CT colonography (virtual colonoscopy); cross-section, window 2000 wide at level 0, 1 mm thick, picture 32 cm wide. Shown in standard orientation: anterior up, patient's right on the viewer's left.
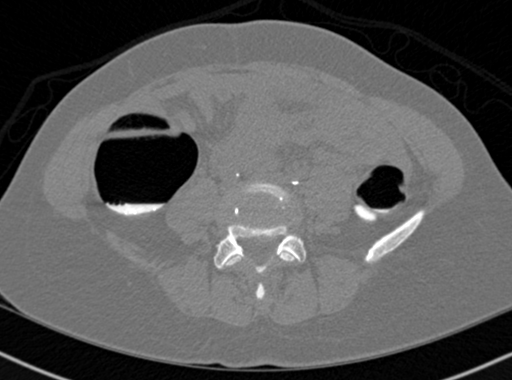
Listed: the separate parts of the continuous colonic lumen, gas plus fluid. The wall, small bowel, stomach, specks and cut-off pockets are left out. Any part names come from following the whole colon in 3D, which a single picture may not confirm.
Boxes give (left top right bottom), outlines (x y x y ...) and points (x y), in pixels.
Position: supine, as the fluid layers on the posterior side.
The slice lies at the top of the iliac crests. Colon lumen: 3 pieces.
| Part | Side | Place | Width | Content |
| --- | --- | --- | --- | --- |
| cecum near the ascending colon | on the patient's right | (95 133 197 215) | 4.6 cm | 10% of it is fluid, tagged bright, near 870 HU, up to 9 mm deep, fluid at (106 201 163 215) |
| cecum | on the patient's right | (113 114 167 128) | 0.8 cm | gas-filled, no fluid |
| descending colon near the sigmoid colon | on the patient's left | outline (381 166 393 167 400 171 402 177 397 188 404 197 394 203 389 211 376 213 375 219 366 220 355 211 356 205 369 207 358 194 358 189 373 175 373 171) | 2.2 cm | fluid fills about 20%, tagged bright, near 820 HU, up to 10 mm deep, fluid at (354 205 391 220) |